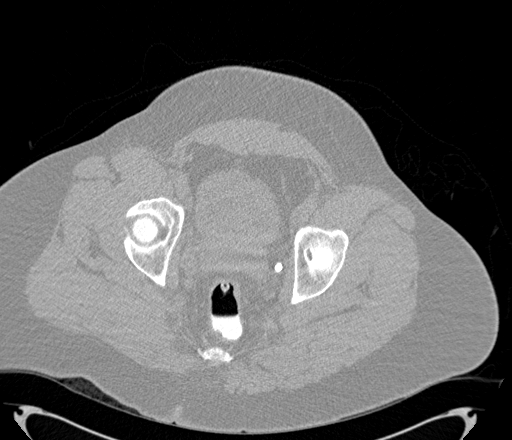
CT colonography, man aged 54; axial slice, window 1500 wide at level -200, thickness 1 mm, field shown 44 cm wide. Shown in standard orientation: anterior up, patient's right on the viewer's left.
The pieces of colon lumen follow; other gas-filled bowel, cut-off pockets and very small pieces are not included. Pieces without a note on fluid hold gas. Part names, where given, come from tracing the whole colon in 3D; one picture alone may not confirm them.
In pixels: boxes by their left, top, right and bottom edges, outlines as x,y pairs in turn, points as (x, y).
The fluid lies against the back wall of the bowel, so the patient is supine.
The slice lies about 12 cm below the top of the iliac crests. One piece of colon lumen.
Rectum at (l=209, t=285, r=243, b=340): 2.5 cm wide, about 60% fluid, contrast-tagged, about 630 HU, up to 24 mm deep, fluid at (l=209, t=313, r=243, b=340).